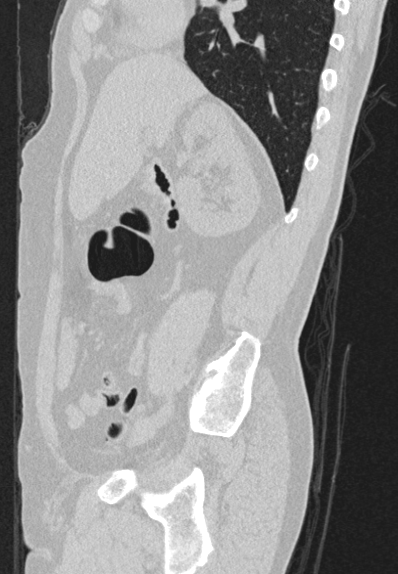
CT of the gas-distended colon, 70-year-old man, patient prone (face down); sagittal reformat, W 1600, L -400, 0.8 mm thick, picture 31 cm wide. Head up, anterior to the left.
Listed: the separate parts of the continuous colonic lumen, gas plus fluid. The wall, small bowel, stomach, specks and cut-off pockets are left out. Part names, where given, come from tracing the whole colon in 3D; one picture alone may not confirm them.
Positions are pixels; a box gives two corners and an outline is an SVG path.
The plane lies 5 cm right of the midline. Colon lumen: 2 pieces.
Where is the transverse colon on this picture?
x1=88 y1=227 x2=153 y2=280, 3.0 cm wide, gas-filled, no fluid; outline M135 210L142 213L143 216L146 218V222L148 225L147 231L136 229L121 222V217L125 213L134 214Z, 1.2 cm wide, gas only.